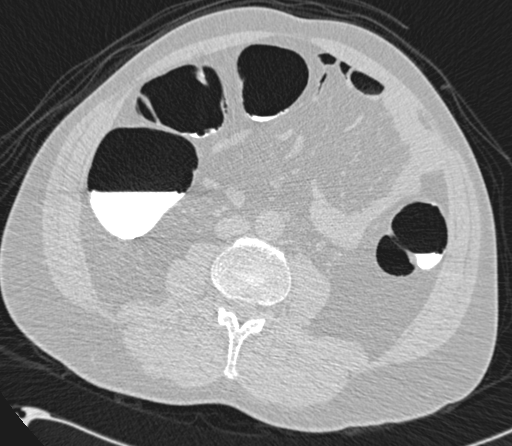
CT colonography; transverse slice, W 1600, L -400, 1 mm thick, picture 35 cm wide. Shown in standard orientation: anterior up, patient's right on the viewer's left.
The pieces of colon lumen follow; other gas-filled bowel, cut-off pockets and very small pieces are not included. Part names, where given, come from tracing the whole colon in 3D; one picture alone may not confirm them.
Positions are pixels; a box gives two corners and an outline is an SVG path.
The fluid lies against the back wall of the bowel, so the patient is supine (lying on the back).
The slice lies about 3 cm above the iliac crests. The open lumen of the colon shows in 5 places.
1. Ascending colon, on the patient's right: x1=88 y1=128 x2=197 y2=239; 6.3 cm wide; fluid fills about 35%, tagged (970 HU), up to 35 mm deep, fluid at x1=91 y1=189 x2=183 y2=239.
2. Transverse colon, on the patient's right: x1=138 y1=99 x2=154 y2=121; 0.5 cm wide; gas only.
3. Transverse colon, on the patient's right: x1=141 y1=65 x2=222 y2=137; 3.7 cm wide; under 5% fluid, contrast-tagged, about 690 HU, up to 4 mm deep, fluid at x1=190 y1=132 x2=199 y2=137.
4. Transverse colon, near the midline: x1=238 y1=45 x2=307 y2=120; 4.1 cm wide; a little fluid, contrast-tagged, about 900 HU, up to 5 mm deep, fluid at x1=250 y1=114 x2=276 y2=120.
5. Descending colon, on the patient's left: x1=377 y1=203 x2=446 y2=275; 3.3 cm wide; about 10% fluid, tagged bright, near 1090 HU, up to 13 mm deep, fluid at x1=415 y1=251 x2=441 y2=269.
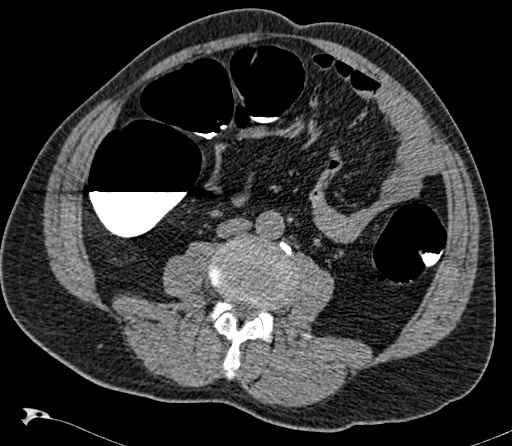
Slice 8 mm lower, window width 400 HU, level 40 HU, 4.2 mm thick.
4 separate pieces of colon lumen.
1. Ascending colon, on the patient's right: x1=89 y1=121 x2=200 y2=235; 5.8 cm wide; fluid fills about 35%, contrast-tagged, about 950 HU, up to 32 mm deep, fluid at x1=90 y1=189 x2=185 y2=235.
2. Transverse colon, on the patient's right: x1=142 y1=60 x2=232 y2=137; 4.1 cm wide; a little fluid, tagged bright, near 700 HU, up to 5 mm deep, fluid at x1=196 y1=130 x2=215 y2=137.
3. Transverse colon, near the midline: x1=232 y1=49 x2=301 y2=122; 3.5 cm wide; 5% of it is fluid, contrast-tagged, about 1070 HU, up to 5 mm deep, fluid at x1=253 y1=115 x2=276 y2=122.
4. Descending colon, on the patient's left: x1=375 y1=205 x2=444 y2=281; 2.9 cm wide; about 5% fluid, contrast-tagged, about 1100 HU, up to 11 mm deep, fluid at x1=423 y1=250 x2=439 y2=265.
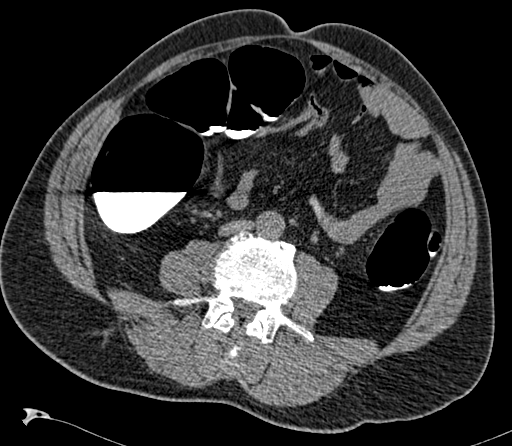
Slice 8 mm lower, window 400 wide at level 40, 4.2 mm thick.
3 separate pieces of colon lumen.
1. Ascending colon, on the patient's right: x1=93 y1=116 x2=201 y2=232; 5.9 cm wide; fluid fills about 30%, tagged bright, near 950 HU, up to 29 mm deep, fluid at x1=95 y1=190 x2=184 y2=232.
2. Transverse colon, across the midline: outline M245 47L289 56L302 70L301 89L274 115L275 119L269 120L271 114L248 99L247 105L260 120L253 132L241 137L224 130L204 134L150 105L149 93L162 81L195 62L212 59L227 77L222 125L228 127L234 94L239 92L232 79L230 60L233 53Z; 4.0 cm wide; fluid fills about 5%, tagged bright, near 1090 HU, fluid at x1=203 y1=124 x2=254 y2=137.
3. Descending colon, on the patient's left: x1=368 y1=212 x2=428 y2=285; 3.5 cm wide; gas-filled; some tagged residue lies along the wall.